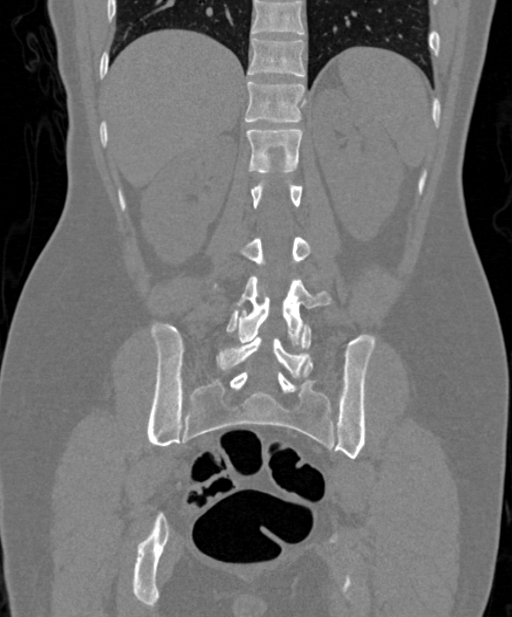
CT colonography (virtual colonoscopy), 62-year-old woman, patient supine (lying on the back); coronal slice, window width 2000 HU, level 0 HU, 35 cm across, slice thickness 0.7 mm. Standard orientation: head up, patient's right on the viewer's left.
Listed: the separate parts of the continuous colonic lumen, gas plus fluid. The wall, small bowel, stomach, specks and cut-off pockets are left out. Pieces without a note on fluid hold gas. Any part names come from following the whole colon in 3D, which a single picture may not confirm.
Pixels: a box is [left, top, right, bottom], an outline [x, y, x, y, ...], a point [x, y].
Colon lumen: 3 pieces.
| Part | Side | Place | Width |
| --- | --- | --- | --- |
| rectum near the sigmoid colon | across the midline | [193, 491, 311, 562] | 4.0 cm |
| sigmoid colon | near the midline | [221, 431, 261, 473] | 2.3 cm |
| sigmoid colon | near the midline | outline [287, 448, 290, 448, 299, 458, 294, 464, 295, 468, 300, 468, 306, 464, 321, 474, 323, 493, 319, 499, 311, 500, 294, 491, 289, 491, 278, 484, 273, 477, 273, 471, 269, 464, 272, 455] | 2.0 cm |